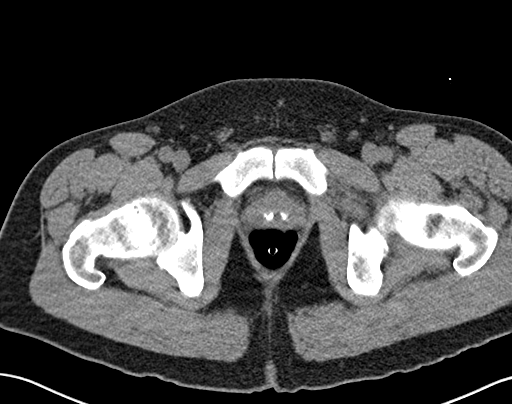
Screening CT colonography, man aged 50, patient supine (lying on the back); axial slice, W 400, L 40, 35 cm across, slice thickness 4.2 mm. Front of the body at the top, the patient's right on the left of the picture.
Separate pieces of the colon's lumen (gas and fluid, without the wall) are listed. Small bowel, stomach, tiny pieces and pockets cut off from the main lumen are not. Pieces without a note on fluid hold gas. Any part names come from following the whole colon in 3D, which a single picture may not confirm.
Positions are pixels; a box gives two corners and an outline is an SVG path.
The slice lies about 16 cm below the iliac crests. The open lumen of the colon shows in one place.
Rectum, near the midline, at x1=251 y1=233 x2=295 y2=264: 2.1 cm wide.